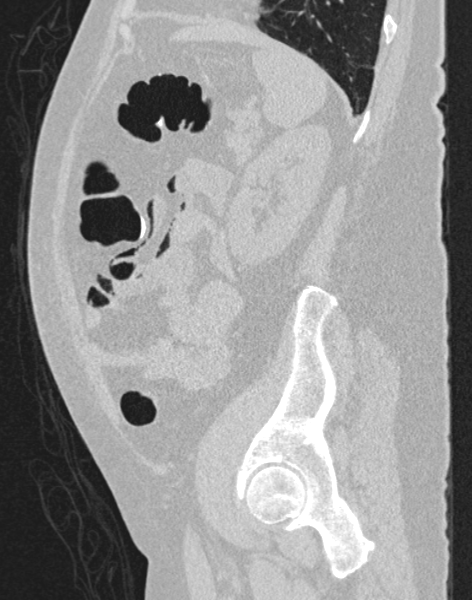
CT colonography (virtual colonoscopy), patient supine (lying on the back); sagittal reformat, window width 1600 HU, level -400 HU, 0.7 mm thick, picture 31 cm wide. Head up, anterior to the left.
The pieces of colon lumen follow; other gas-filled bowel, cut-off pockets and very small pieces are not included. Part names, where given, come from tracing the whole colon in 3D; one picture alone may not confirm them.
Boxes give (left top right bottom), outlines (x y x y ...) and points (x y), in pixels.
The plane lies 7 cm left of the midline. 4 separate pieces of colon lumen.
| Part | Place | Width | Content |
| --- | --- | --- | --- |
| transverse colon | (80 196 140 244) | 2.8 cm | gas-filled; some tagged residue lies along the wall |
| transverse colon | (84 163 117 194) | 1.5 cm | filled with gas |
| left colic (splenic) flexure | (119 75 208 141) | 2.6 cm | gas only |
| sigmoid colon | (121 391 155 425) | 1.8 cm | no fluid |